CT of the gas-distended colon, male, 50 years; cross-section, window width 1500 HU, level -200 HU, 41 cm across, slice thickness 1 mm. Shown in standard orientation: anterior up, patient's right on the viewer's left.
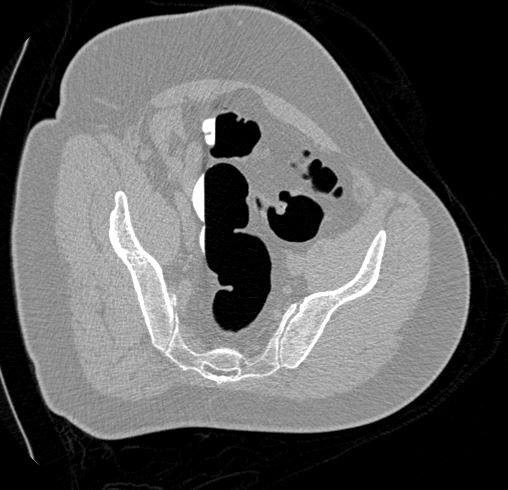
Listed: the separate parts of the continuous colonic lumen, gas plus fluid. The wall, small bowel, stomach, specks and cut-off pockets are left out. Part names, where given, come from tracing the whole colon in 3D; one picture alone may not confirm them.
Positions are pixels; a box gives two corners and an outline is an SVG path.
Patient in right lateral decubitus (on the right side): fluid settles along the right wall.
The slice lies about 9 cm below the iliac crests. The open lumen of the colon shows in 5 places.
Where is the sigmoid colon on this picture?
Sigmoid colon near the rectum, near the midline, outline M221 163L237 169L247 183L248 220L232 231L257 237L270 262V288L261 309L236 331L215 319L216 293L233 286L221 284L208 265L206 229L202 248L204 226L193 203L204 169Z, 4.3 cm wide, 5% of it is fluid, tagged bright, near 910 HU, up to 10 mm deep, fluid at x1=193 y1=173 x2=204 y2=223; near the midline, x1=210 y1=112 x2=260 y2=157, 2.8 cm wide, gas-filled, no fluid; on the patient's left, x1=267 y1=191 x2=323 y2=241, 3.0 cm wide, no fluid; on the patient's left, outline M316 159L319 160L321 163V168H328L336 177L335 184L328 192L321 191L313 187L314 185L312 182V178L304 177V175L308 177L309 176V166Z, 1.9 cm wide, gas only.
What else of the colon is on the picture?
Loop of colon, on the patient's right, x1=203 y1=119 x2=214 y2=143, 0.8 cm wide, filled with fluid, contrast-tagged, about 960 HU.